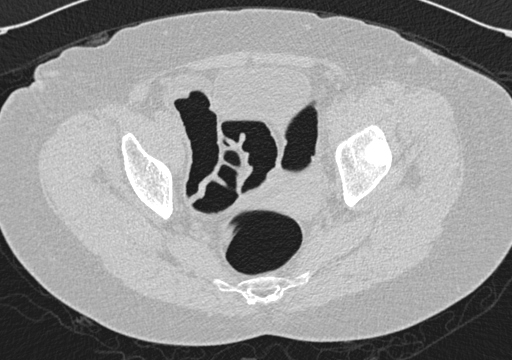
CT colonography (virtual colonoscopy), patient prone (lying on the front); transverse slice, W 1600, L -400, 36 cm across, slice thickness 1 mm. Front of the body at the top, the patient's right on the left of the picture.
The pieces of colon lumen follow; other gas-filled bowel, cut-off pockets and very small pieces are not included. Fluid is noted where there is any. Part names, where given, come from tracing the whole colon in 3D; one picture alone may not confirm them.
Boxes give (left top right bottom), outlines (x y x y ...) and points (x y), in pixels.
Level: about 9 cm below the iliac crests. Colon lumen: 2 pieces.
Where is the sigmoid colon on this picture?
On the patient's left, (282 106 316 169), 2.1 cm wide.
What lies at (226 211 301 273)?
Rectum, 4.0 cm wide.